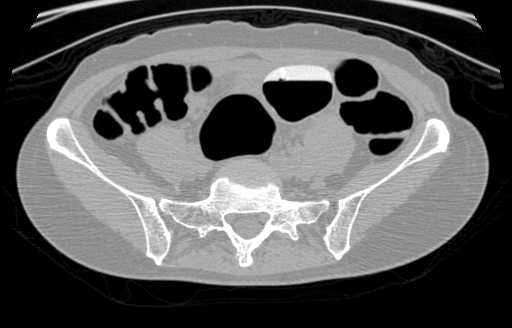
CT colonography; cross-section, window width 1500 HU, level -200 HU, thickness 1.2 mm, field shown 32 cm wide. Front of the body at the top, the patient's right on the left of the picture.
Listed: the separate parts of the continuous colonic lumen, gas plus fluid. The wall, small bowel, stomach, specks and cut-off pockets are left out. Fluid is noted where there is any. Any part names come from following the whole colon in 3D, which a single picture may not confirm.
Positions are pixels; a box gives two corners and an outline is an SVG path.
Position: prone (face down), as the fluid layers on the front side.
Level: about 3 cm below the iliac crests. Colon lumen: 8 pieces.
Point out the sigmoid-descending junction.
On the patient's left, x1=340 y1=92 x2=411 y2=133, 2.3 cm wide; on the patient's left, x1=370 y1=139 x2=401 y2=154, 1.0 cm wide.
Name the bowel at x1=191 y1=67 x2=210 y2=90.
Cecum, 1.1 cm wide.
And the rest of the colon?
Ascending colon, on the patient's right, x1=94 y1=110 x2=121 y2=138, 1.3 cm wide.
Cecum near the ascending colon, on the patient's right, outline M163 64L184 68L187 90L182 101L186 105L185 113L177 119L169 118L163 100L158 96L152 104L160 119L149 125L145 113L141 109L136 110L135 115L143 130L135 133L108 100L117 92L123 94L127 90L129 73L142 66L146 69L144 83L156 92L159 89L151 67Z, 1.9 cm wide.
Rectosigmoid region, near the midline, x1=200 y1=95 x2=274 y2=159, 3.7 cm wide.
Sigmoid colon, on the patient's left, x1=263 y1=65 x2=331 y2=120, 3.3 cm wide, fluid fills about 30%, contrast-tagged, about 450 HU, up to 12 mm deep, fluid at x1=263 y1=65 x2=331 y2=83.
Sigmoid colon, on the patient's left, x1=335 y1=60 x2=377 y2=95, 2.2 cm wide.